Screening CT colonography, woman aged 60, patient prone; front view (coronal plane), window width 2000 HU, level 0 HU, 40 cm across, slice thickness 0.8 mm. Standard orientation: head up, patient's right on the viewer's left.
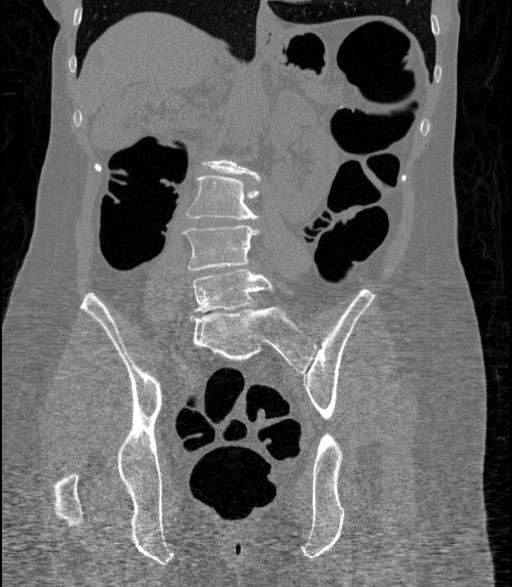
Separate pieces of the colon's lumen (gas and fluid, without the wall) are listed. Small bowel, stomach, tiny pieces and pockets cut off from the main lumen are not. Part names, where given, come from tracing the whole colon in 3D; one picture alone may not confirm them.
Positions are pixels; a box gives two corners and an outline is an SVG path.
Colon lumen: 11 pieces.
Right colic (hepatic) flexure running into the ascending colon, on the patient's right, at x1=100 y1=136 x2=187 y2=268: 4.7 cm wide, gas-filled, no fluid. Rectum, near the midline, at x1=190 y1=447 x2=275 y2=518: 5.2 cm wide, no fluid. Sigmoid colon near the rectum, near the midline, at x1=205 y1=368 x2=243 y2=421: 2.5 cm wide, gas-filled, no fluid. Sigmoid colon, near the midline, at x1=224 y1=420 x2=245 y2=440: 1.3 cm wide, gas only. Sigmoid colon, near the midline, at x1=246 y1=385 x2=288 y2=421: 1.7 cm wide, gas-filled, no fluid. Sigmoid colon, near the midline, at x1=258 y1=419 x2=300 y2=459: 2.1 cm wide, no fluid. Descending colon, on the patient's left, at outline M373 207H379L387 216L388 226L384 238L364 259L351 260L343 277L336 281L325 279L315 260L321 236L330 232L336 223L340 221L345 225L358 212Z: 3.0 cm wide, gas-filled, no fluid. Descending colon, on the patient's left, at outline M349 161L358 162L363 174L380 196L376 201L367 204H353L339 211H334L328 206L331 187L340 167Z: 2.8 cm wide, filled with gas. Transverse colon near the splenic flexure, on the patient's left, at x1=331 y1=109 x2=413 y2=153: 3.2 cm wide, gas-filled, no fluid. Descending colon running into the splenic flexure, on the patient's left, at x1=337 y1=22 x2=413 y2=101: 4.7 cm wide, no fluid. Descending colon, on the patient's left, at x1=367 y1=154 x2=398 y2=185: 1.9 cm wide, gas only.